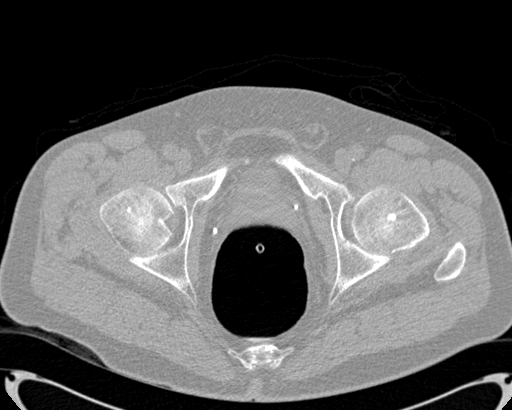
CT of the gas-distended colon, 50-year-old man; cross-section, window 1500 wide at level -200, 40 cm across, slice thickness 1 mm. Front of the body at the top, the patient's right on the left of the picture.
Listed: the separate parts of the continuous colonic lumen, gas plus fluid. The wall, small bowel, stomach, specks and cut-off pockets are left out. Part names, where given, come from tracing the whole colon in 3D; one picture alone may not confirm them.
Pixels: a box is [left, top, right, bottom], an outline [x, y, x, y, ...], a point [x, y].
The fluid lies against the back wall of the bowel, so the patient is supine.
Level: about 14 cm below the top of the iliac crests. Colon lumen: one piece.
| Part | Side | Place | Width | Content |
| --- | --- | --- | --- | --- |
| rectum | across the midline | [212, 227, 306, 343] | 7.3 cm | a little fluid, near 100 HU, up to 7 mm deep, fluid at [239, 335, 273, 343] |